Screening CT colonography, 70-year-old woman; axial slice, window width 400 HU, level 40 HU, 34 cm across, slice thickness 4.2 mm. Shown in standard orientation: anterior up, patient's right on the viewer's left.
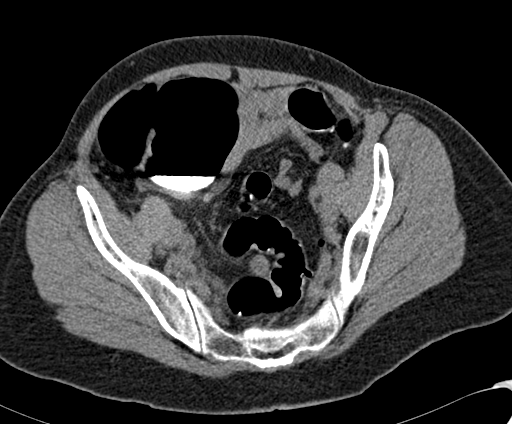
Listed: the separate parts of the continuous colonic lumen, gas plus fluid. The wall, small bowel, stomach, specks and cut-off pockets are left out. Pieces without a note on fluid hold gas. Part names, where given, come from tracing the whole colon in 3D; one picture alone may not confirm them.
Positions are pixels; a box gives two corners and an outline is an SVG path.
The fluid lies against the posterior wall of the bowel, so the patient is supine (lying on the back).
Height: about 8 cm below the iliac crests. The open lumen of the colon shows in 4 places.
1. Cecum near the ascending colon, on the patient's right: x1=100 y1=79 x2=236 y2=189; 4.6 cm wide; fluid fills about 5%, tagged (1520 HU), up to 11 mm deep, fluid at x1=153 y1=173 x2=213 y2=189.
2. Sigmoid colon, near the midline: outline M266 217L286 230L297 247L304 269L299 274L298 296L285 305L281 303L246 312L240 308L235 310L230 303V293L234 287L248 280L266 282L277 302L283 298L284 291L273 278V272L285 269L281 261L290 254L284 248L277 249L274 244L262 248L253 240L238 251L226 244L234 224L243 220L256 222Z; 2.0 cm wide.
3. Sigmoid colon, near the midline: x1=248 y1=174 x2=269 y2=195; 1.3 cm wide.
4. Sigmoid colon, on the patient's left: x1=290 y1=90 x2=330 y2=128; 1.9 cm wide.